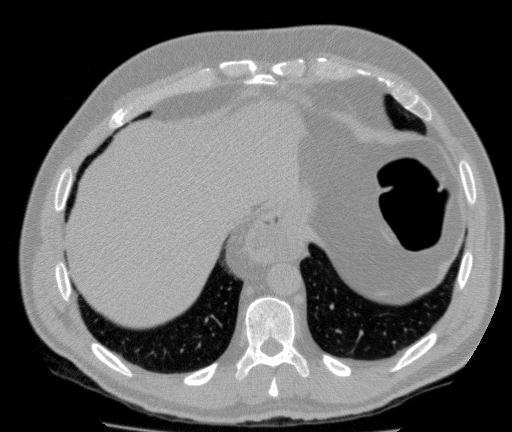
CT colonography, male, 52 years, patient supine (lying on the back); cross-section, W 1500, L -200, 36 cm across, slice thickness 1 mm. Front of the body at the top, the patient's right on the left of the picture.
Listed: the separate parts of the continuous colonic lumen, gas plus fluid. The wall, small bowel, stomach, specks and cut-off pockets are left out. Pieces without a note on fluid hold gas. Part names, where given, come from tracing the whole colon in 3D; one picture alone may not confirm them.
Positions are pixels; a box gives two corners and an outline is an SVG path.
Height: about 20 cm above the top of the iliac crests. Colon lumen: one piece.
Left colic (splenic) flexure, on the patient's left, at x1=378 y1=159 x2=447 y2=250: 4.1 cm wide.
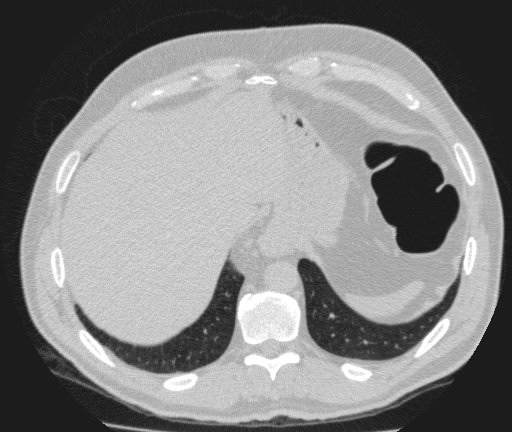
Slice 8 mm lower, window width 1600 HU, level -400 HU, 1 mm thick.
One piece of colon lumen.
Left colic (splenic) flexure, on the patient's left, at outline M376 143L426 153L442 176L434 191L438 193L446 185L454 189L458 201L455 217L435 249L410 252L398 244L397 227L384 217L371 179L396 156L370 167L366 152Z: 4.0 cm wide.
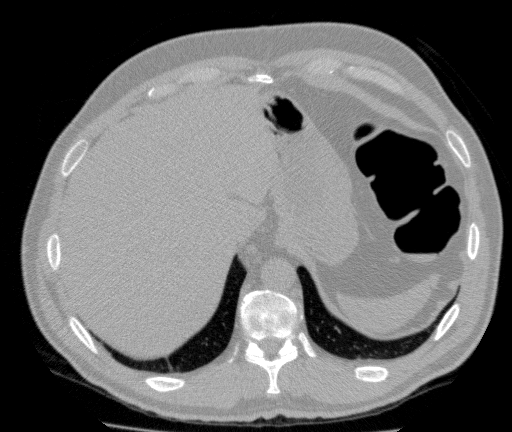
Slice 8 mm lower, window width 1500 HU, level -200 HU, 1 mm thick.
2 separate pieces of colon lumen.
Transverse colon, on the patient's left, at x1=355 y1=126 x2=371 y2=137: 0.7 cm wide. Left colic (splenic) flexure running into the transverse colon, on the patient's left, at outline M388 130L429 145L436 154L432 164L441 167L444 177L431 193L436 195L449 186L459 199L457 229L426 262L407 256L394 238L396 230L420 209L396 219L388 217L371 186L376 175H365L357 164L358 148Z: 4.2 cm wide, a little fluid, untagged (20 HU), up to 8 mm deep, fluid at x1=405 y1=252 x2=436 y2=262.